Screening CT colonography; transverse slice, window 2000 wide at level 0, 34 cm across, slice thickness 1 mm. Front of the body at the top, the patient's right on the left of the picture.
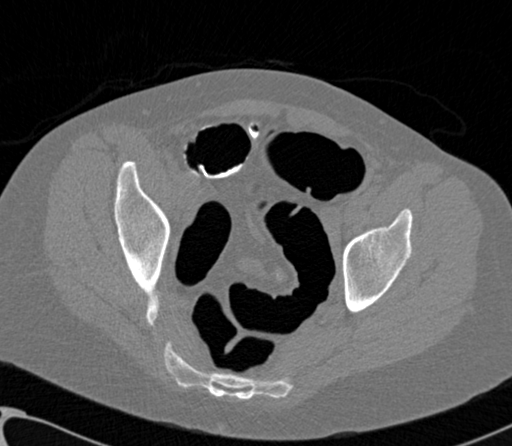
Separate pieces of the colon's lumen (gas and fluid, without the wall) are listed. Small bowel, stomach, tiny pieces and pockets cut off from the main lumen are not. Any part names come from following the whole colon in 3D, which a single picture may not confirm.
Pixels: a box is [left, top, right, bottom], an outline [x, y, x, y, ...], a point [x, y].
The fluid lies against the posterior wall of the bowel, so the patient is supine (lying on the back).
The slice lies about 9 cm below the iliac crests. Colon lumen: 5 pieces.
1. Colon, on the patient's right: outline [210, 202, 218, 203, 228, 214, 230, 228, 227, 239, 204, 277, 187, 284, 176, 273, 181, 241, 200, 208]; 2.7 cm wide; filled with gas.
2. Colon, near the midline: [186, 124, 250, 178]; 3.2 cm wide; about 10% fluid, tagged bright, near 1020 HU, fluid at [200, 162, 243, 178].
3. Colon, near the midline: outline [203, 295, 210, 295, 218, 303, 222, 314, 235, 328, 235, 334, 223, 346, 222, 354, 227, 355, 244, 338, 252, 337, 273, 345, 261, 363, 242, 370, 217, 366, 208, 344, 193, 320, 195, 306]; 2.0 cm wide; gas-filled, no fluid.
4. Colon, on the patient's left: outline [281, 202, 295, 204, 289, 217, 304, 207, 316, 216, 334, 265, 325, 299, 293, 330, 282, 333, 244, 327, 230, 301, 230, 287, 234, 284, 243, 284, 273, 300, 291, 296, 300, 286, 295, 266, 266, 222, 270, 209]; 3.0 cm wide; no fluid.
5. Colon, on the patient's left: [268, 132, 364, 199]; 3.6 cm wide; gas only.